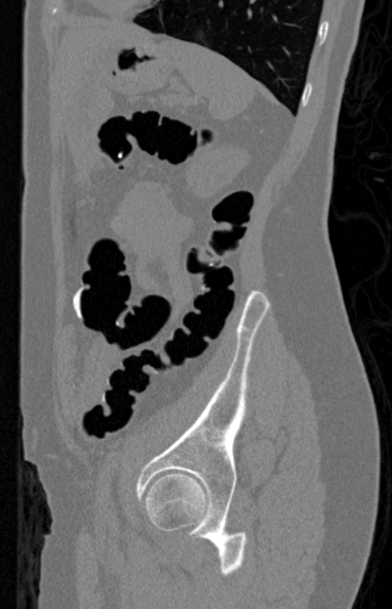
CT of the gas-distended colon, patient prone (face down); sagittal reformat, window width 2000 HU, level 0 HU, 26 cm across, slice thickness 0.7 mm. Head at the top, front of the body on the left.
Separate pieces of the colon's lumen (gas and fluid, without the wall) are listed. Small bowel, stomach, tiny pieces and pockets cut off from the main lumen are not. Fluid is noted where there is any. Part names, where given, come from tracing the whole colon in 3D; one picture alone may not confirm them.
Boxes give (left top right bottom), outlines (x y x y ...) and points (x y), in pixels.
The plane lies 7 cm left of the midline. 5 separate pieces of colon lumen.
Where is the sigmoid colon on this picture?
Outline (144 350 152 351 163 365 155 367 148 362 141 366 140 369 148 377 148 382 139 392 135 389 127 390 134 400 130 405 131 414 128 420 113 431 105 431 102 437 89 434 84 426 86 413 99 405 104 417 112 414 106 398 107 391 113 389 110 382 112 374 118 370 123 372 126 369 124 360 130 356 139 357), 1.5 cm wide; outline (190 253 195 254 201 265 216 270 224 266 229 269 232 281 226 288 233 292 233 300 216 336 212 338 204 334 201 337 206 345 201 352 185 356 179 364 174 364 165 349 166 345 174 339 179 328 187 335 191 333 184 324 184 318 189 312 196 315 201 313 194 301 199 295 211 290 204 282 204 271 193 273 188 269), 2.0 cm wide.
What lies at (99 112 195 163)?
Splenic flexure running into the transverse colon, 2.5 cm wide.
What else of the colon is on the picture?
Transverse colon, outline (103 239 114 242 123 255 124 269 117 275 127 276 130 286 123 301 126 307 115 318 114 325 124 328 129 312 134 315 133 308 141 308 142 301 150 295 163 298 169 306 165 321 149 339 126 348 117 342 110 343 102 331 87 326 74 305 79 289 88 291 91 287 84 282 83 275 91 270 92 249), 2.6 cm wide, under 5% fluid, contrast-tagged, about 910 HU, up to 7 mm deep, fluid at (74 289 83 315).
Sigmoid-descending junction, outline (236 192 248 192 251 194 252 203 247 213 248 219 239 225 240 227 245 227 245 229 242 236 236 239 235 246 222 249 219 252 212 245 214 232 230 232 235 225 227 220 216 220 213 217 213 209 223 199), 1.8 cm wide.